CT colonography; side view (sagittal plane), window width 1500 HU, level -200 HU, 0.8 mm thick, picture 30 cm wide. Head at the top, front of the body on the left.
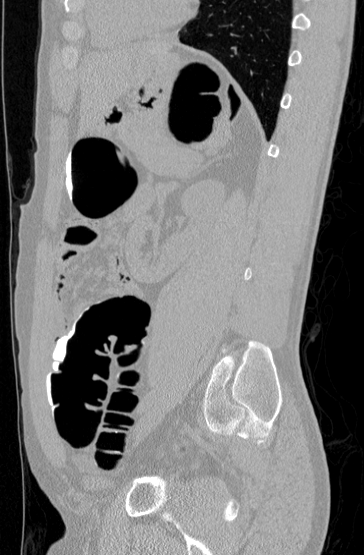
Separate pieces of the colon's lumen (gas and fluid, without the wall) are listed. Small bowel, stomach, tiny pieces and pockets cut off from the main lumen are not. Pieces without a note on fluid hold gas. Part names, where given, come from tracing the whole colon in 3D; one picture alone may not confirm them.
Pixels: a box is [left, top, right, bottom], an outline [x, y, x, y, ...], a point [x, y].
Patient prone (lying on the front): fluid settles along the anterior wall.
The plane lies 4 cm left of the midline. 8 separate pieces of colon lumen.
1. Sigmoid colon: outline [127, 296, 149, 306, 145, 335, 129, 364, 118, 358, 139, 345, 124, 344, 114, 353, 115, 334, 106, 337, 104, 352, 93, 351, 110, 360, 107, 378, 91, 376, 106, 385, 106, 393, 96, 399, 98, 406, 83, 403, 101, 415, 89, 443, 75, 447, 58, 430, 60, 404, 47, 396, 47, 375, 62, 372, 53, 368, 53, 353, 87, 305]; 3.3 cm wide; fluid fills about 10%, tagged (1060 HU), fluid at outline [87, 305, 91, 305, 76, 322, 75, 332, 67, 341, 65, 358, 59, 364, 59, 369, 56, 370, 53, 368, 53, 353, 57, 343, 63, 336, 66, 336, 69, 333, 72, 329, 72, 325, 75, 318] and [46, 374, 53, 403].
2. Transverse colon: [66, 138, 136, 217]; 4.9 cm wide; 5% of it is fluid, tagged bright, near 980 HU, up to 7 mm deep, fluid at [66, 157, 73, 197].
3. Sigmoid colon: outline [97, 451, 105, 454, 121, 456, 115, 461, 115, 464, 112, 468, 104, 469, 99, 466, 95, 458]; 1.3 cm wide.
4. Sigmoid colon: [96, 432, 124, 451]; 1.4 cm wide.
5. Sigmoid colon: outline [107, 413, 127, 416, 133, 421, 131, 424, 119, 423, 117, 425, 126, 429, 104, 426, 111, 424, 104, 420]; 0.9 cm wide.
6. Sigmoid colon: [107, 388, 137, 411]; 1.8 cm wide.
7. Sigmoid colon: [119, 371, 138, 385]; 1.1 cm wide.
8. Descending colon near the splenic flexure: [169, 63, 220, 142]; 3.6 cm wide.